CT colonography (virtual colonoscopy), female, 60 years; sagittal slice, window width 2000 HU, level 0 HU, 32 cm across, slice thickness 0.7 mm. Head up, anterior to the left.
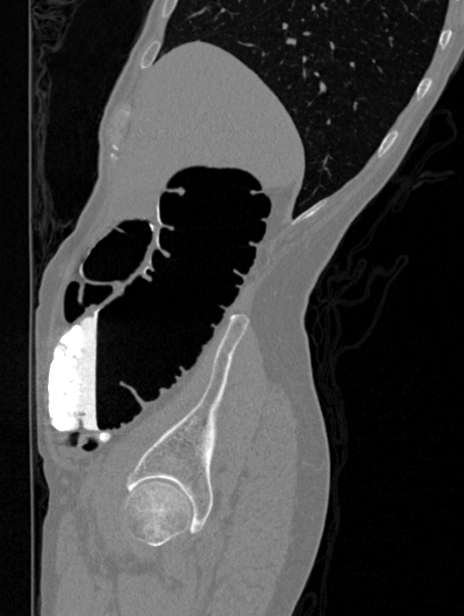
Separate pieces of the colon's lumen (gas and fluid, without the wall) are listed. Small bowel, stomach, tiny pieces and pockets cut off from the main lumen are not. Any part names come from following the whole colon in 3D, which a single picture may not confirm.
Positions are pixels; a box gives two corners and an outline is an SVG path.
Position: prone, as the fluid layers on the front side.
The plane lies 8 cm right of the midline. 2 separate pieces of colon lumen.
Stretch from the ascending colon to the cecum at outline M197 166L250 174L260 189L249 193H262L270 203L260 218L262 237L247 242L255 248L247 272L232 269L242 280L234 285L237 294L229 305L219 304L222 316L209 324L212 334L191 366L179 364L175 381L160 387L152 400L118 382L140 408L130 421L97 430L54 425L49 376L60 338L122 296L138 276L152 281L147 271H155L149 261L156 249L165 258L171 255L156 237L162 228L175 229L162 222L161 196L182 197V185H167L178 172Z: 6.3 cm wide, 15% of it is fluid, contrast-tagged, about 1560 HU, up to 36 mm deep, fluid at x1=49 y1=309 x2=101 y2=430. Transverse colon at outline M132 220L147 221L151 232L143 257L134 270L125 279L113 280H95L82 274L80 269L98 242L113 230L125 233L118 226L124 221Z: 3.0 cm wide, filled with gas.